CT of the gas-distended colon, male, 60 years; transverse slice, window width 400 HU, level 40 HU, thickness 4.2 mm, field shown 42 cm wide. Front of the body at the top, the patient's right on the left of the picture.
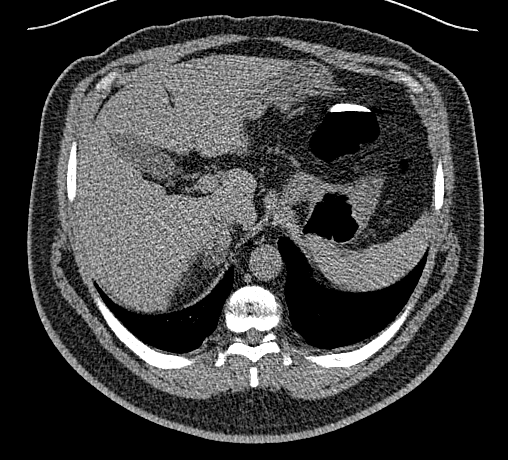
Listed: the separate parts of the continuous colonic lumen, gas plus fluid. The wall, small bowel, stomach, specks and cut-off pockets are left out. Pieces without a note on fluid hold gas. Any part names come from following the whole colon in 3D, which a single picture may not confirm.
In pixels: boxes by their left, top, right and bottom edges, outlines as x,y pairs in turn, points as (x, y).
The fluid lies against the front wall of the bowel, so the patient is prone.
Height: about 19 cm above the iliac crests. Colon lumen: one piece.
1. Transverse colon near the splenic flexure, on the patient's left: outline (336,105,364,107,374,117,375,131,368,138,358,140,354,149,345,149,328,158,320,157,312,143,323,130,329,117,335,113,331,110); 3.1 cm wide; 10% of it is fluid, tagged bright, near 1240 HU, up to 7 mm deep, fluid at (l=331, t=105, r=367, b=112).